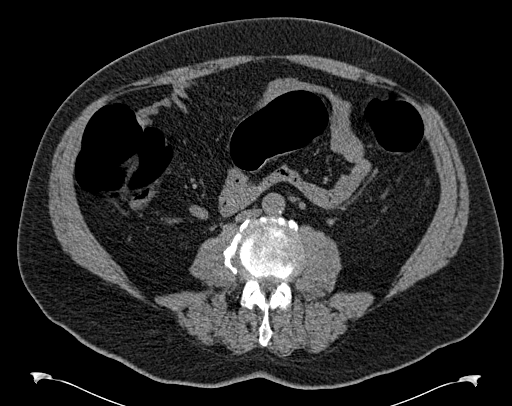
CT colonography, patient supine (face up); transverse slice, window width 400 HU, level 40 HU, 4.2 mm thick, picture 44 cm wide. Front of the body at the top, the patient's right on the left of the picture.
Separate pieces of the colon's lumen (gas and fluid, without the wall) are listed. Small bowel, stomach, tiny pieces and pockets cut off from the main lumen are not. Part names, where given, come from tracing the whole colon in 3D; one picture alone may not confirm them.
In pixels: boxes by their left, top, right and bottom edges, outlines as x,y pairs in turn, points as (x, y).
Level: about 3 cm above the top of the iliac crests. 5 separate pieces of colon lumen.
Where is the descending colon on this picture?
Descending colon near the sigmoid colon, on the patient's left, (l=370, t=103, r=385, b=124), 1.0 cm wide, filled with gas; on the patient's left, (l=377, t=102, r=422, b=149), 3.4 cm wide, no fluid.
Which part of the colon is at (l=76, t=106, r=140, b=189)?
Cecum near the ascending colon, 4.2 cm wide, gas only.
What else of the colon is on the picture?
Cecum, on the patient's right, outline (148,129,158,131,162,136,163,144,160,152,163,155,167,155,167,160,160,171,153,177,144,182,135,184,135,179,142,168,143,156,141,147,145,132), 1.9 cm wide, filled with gas.
Sigmoid colon, near the midline, outline (302,91,321,103,326,118,322,129,301,146,266,156,255,168,238,165,231,152,236,129,279,97), 4.5 cm wide, gas only.